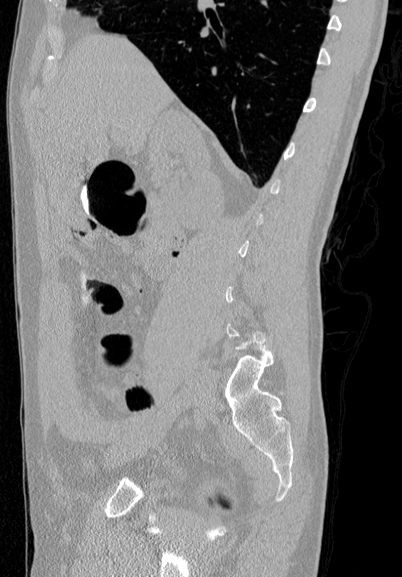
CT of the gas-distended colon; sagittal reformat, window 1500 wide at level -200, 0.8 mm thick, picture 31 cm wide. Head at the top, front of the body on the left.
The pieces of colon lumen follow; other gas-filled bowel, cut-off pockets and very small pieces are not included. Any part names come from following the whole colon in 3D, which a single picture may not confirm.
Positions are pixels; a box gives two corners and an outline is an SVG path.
Position: prone (face down), as the fluid layers on the front side.
The plane lies 4 cm right of the midline. Colon lumen: 3 pieces.
Transverse colon at x1=83 y1=161 x2=145 y2=235: 3.3 cm wide, 5% of it is fluid, tagged bright, near 810 HU, fluid at x1=83 y1=189 x2=95 y2=217. Cecum at x1=102 y1=334 x2=130 y2=364: 1.8 cm wide, gas-filled, no fluid. Sigmoid colon at x1=126 y1=387 x2=150 y2=410: 1.6 cm wide, gas-filled, no fluid.